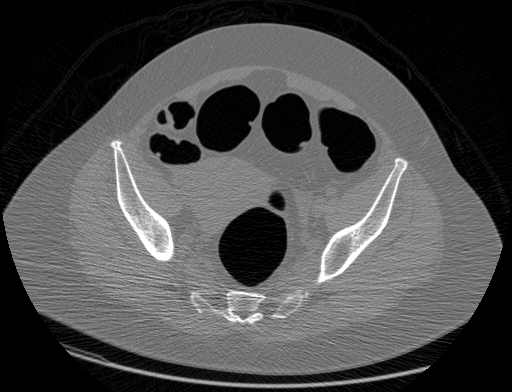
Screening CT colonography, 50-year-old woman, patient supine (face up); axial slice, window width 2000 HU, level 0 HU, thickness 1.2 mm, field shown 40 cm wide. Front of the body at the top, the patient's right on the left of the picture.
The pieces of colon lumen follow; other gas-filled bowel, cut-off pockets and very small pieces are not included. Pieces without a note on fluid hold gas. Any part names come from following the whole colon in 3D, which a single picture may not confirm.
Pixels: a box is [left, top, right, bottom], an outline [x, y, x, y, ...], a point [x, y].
The slice lies about 8 cm below the top of the iliac crests. 5 separate pieces of colon lumen.
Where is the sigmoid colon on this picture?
Near the midline, [197, 86, 259, 151], 3.9 cm wide; near the midline, [262, 94, 310, 152], 3.6 cm wide; on the patient's left, [319, 108, 374, 171], 3.5 cm wide.
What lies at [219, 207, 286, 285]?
Upper rectum or lowest sigmoid colon, 4.9 cm wide.
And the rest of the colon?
Upper rectum or lowest sigmoid colon, near the midline, [270, 194, 283, 209], 0.9 cm wide.
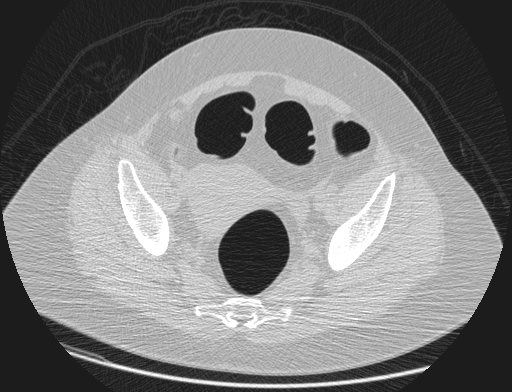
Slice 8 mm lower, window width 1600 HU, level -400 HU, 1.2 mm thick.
Colon lumen: 4 pieces.
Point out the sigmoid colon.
On the patient's right, [195, 92, 254, 157], 3.5 cm wide; on the patient's left, [265, 101, 314, 164], 3.3 cm wide; on the patient's left, [334, 121, 369, 153], 2.3 cm wide.
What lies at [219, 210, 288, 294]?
Upper rectum or lowest sigmoid colon, 5.1 cm wide.
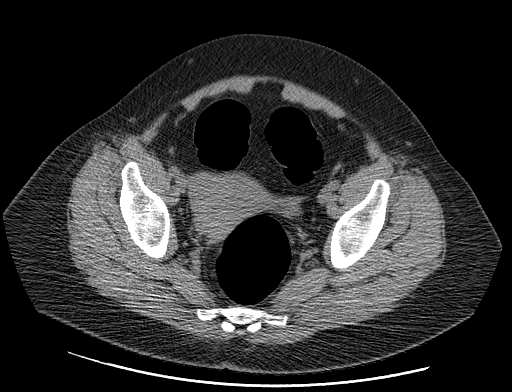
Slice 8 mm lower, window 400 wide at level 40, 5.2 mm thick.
3 separate pieces of colon lumen.
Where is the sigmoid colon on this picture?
On the patient's right, [195, 102, 248, 166], 3.3 cm wide; on the patient's left, [266, 110, 322, 180], 3.1 cm wide.
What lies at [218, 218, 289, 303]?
Rectum near the sigmoid colon, 5.0 cm wide.